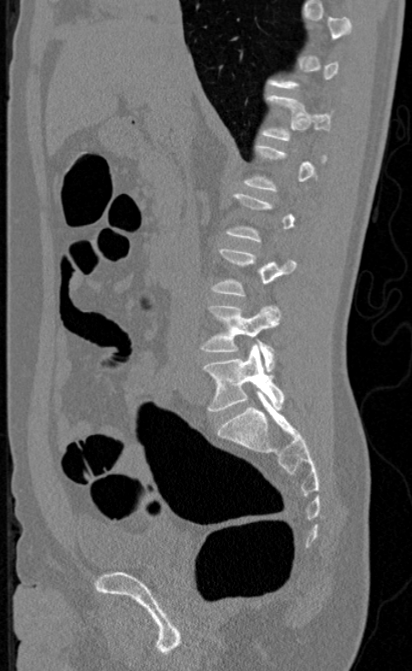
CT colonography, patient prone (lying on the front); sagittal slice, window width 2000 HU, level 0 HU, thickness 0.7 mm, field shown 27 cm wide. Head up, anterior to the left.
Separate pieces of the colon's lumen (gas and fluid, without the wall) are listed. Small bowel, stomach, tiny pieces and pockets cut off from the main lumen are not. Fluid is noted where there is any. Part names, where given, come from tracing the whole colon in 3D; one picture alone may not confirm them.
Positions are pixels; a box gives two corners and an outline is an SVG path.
The plane lies 2 cm right of the midline. Colon lumen: 3 pieces.
1. Transverse colon: x1=62 y1=154 x2=111 y2=225; 3.2 cm wide.
2. Sigmoid colon near the rectum: outline M148 402L176 414L211 446L254 467L279 493L282 509L206 524L179 516L160 493L145 446L138 437L139 411Z; 5.0 cm wide.
3. Rectum: x1=196 y1=520 x2=293 y2=600; 4.7 cm wide.